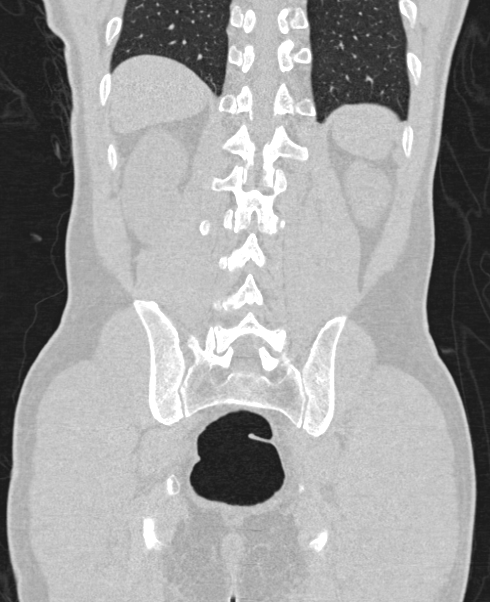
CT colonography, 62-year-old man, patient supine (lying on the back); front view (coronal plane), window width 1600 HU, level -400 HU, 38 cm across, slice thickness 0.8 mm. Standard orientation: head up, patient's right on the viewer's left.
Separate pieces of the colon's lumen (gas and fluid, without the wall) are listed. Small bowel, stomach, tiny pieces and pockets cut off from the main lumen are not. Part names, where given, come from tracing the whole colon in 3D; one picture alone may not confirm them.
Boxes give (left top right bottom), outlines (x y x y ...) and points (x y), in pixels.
The open lumen of the colon shows in one place.
1. Rectum, near the midline: (190 411 283 505); 5.3 cm wide; no fluid.